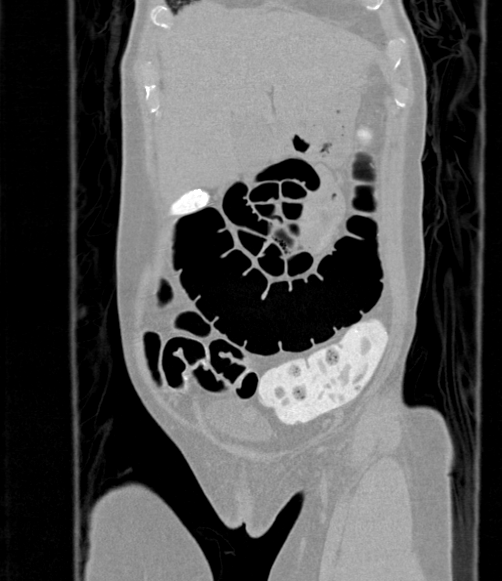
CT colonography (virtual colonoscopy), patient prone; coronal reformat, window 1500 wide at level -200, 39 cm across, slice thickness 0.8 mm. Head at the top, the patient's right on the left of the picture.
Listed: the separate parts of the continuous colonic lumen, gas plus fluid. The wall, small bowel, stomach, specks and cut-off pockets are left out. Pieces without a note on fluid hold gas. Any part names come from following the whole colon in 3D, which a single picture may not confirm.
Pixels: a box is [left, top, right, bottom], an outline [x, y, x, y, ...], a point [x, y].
Colon lumen: 4 pieces.
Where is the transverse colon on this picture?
On the patient's right, [172, 190, 208, 213], 1.4 cm wide, fluid-filled, almost no gas, contrast-tagged, about 580 HU; across the midline, outline [206, 208, 223, 220, 216, 232, 227, 231, 232, 239, 219, 257, 238, 250, 250, 261, 241, 275, 255, 268, 265, 278, 261, 300, 274, 283, 286, 282, 291, 292, 295, 280, 306, 284, 314, 275, 323, 281, 317, 269, 337, 250, 335, 244, 344, 237, 365, 239, 350, 232, 347, 221, 355, 215, 369, 218, 376, 226, 382, 275, 377, 300, 368, 311, 358, 310, 357, 321, 333, 325, 325, 340, 310, 337, 307, 348, 287, 350, 279, 339, 274, 353, 253, 353, 245, 347, 247, 339, 240, 345, 215, 327, 217, 315, 210, 321, 201, 312, 196, 305, 201, 295, 190, 297, 181, 282, 183, 268, 174, 266, 177, 223], 4.4 cm wide; on the patient's left, [353, 186, 373, 210], 1.3 cm wide.
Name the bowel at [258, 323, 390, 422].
Sigmoid colon, 4.7 cm wide, fluid-filled, almost no gas, contrast-tagged, about 360 HU.